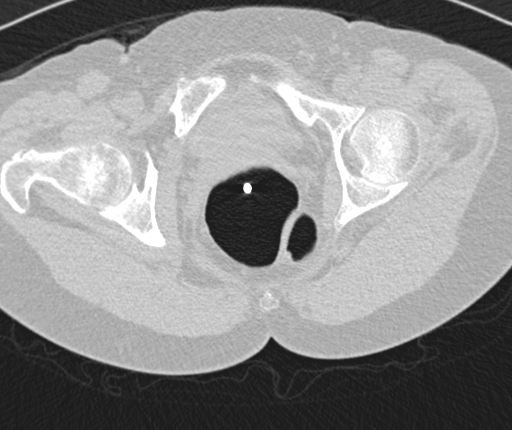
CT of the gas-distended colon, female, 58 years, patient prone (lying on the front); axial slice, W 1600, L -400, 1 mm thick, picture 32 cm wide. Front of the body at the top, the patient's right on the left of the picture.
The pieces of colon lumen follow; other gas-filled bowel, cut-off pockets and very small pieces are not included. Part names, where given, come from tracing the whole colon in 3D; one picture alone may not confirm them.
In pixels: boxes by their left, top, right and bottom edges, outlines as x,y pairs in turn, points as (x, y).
The slice lies about 14 cm below the iliac crests. The open lumen of the colon shows in 2 places.
1. Rectum, near the midline: (l=206, t=169, r=297, b=265); 4.8 cm wide; gas-filled; some tagged residue lies along the wall.
2. Rectum near the sigmoid colon, near the midline: (l=288, t=216, r=315, b=259); 1.5 cm wide; gas only.